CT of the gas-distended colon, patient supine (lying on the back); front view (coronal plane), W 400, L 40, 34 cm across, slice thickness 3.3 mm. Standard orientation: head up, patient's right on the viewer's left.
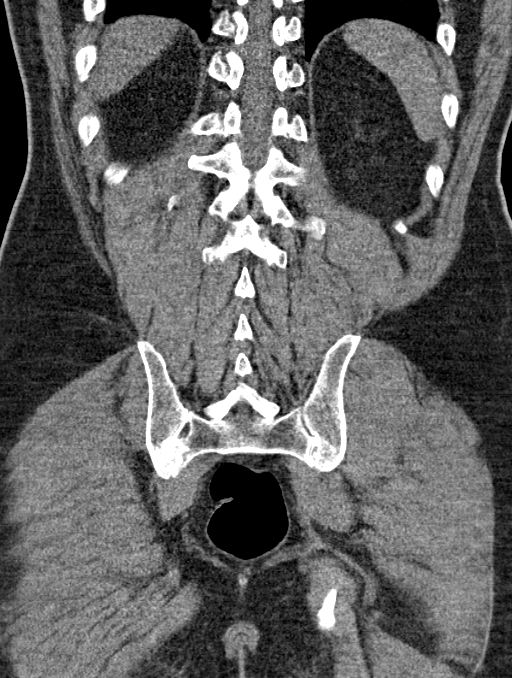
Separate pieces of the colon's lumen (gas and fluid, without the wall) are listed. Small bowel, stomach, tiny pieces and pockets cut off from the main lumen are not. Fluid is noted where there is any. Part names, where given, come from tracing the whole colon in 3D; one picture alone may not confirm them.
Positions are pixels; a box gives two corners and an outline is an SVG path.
Colon lumen: one piece.
Rectum, near the midline, at x1=209 y1=466 x2=286 y2=557: 3.9 cm wide.